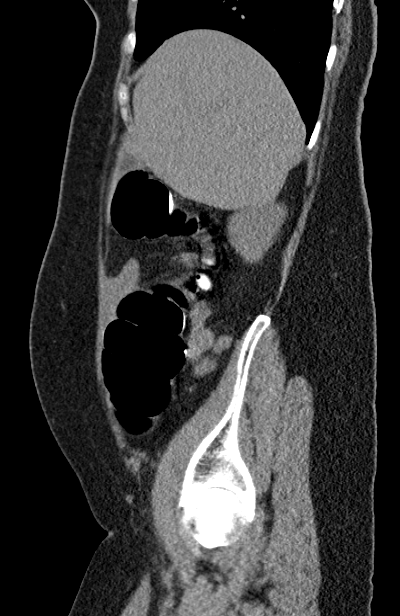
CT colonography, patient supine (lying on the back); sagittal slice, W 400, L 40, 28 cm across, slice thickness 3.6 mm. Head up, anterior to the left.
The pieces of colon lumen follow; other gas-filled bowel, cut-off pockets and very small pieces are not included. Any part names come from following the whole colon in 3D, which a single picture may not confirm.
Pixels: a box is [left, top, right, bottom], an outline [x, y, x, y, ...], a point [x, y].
The plane lies 8 cm right of the midline. Colon lumen: 3 pieces.
1. Colonic loop: [103, 289, 183, 415]; 4.3 cm wide; filled with gas.
2. Colonic loop: [112, 172, 183, 237]; 3.5 cm wide; a little fluid, tagged (900 HU), up to 4 mm deep, fluid at [168, 199, 172, 210].
3. Colonic loop: [121, 414, 144, 429]; 0.8 cm wide; no fluid.